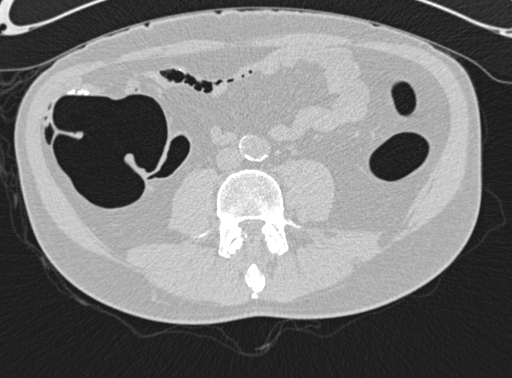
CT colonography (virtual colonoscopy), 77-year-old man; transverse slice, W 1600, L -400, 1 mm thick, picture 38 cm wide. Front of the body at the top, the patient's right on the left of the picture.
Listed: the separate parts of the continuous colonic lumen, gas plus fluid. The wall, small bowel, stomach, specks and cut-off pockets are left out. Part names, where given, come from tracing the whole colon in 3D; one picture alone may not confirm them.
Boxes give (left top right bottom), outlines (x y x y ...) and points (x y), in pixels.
The fluid lies against the anterior wall of the bowel, so the patient is prone (lying on the front).
Level: about 1 cm above the top of the iliac crests. 3 separate pieces of colon lumen.
1. Colonic loop, on the patient's right: (53 90 166 207); 4.2 cm wide; under 5% fluid, tagged (380 HU), up to 5 mm deep, fluid at (66 90 95 96).
2. Colonic loop, on the patient's left: (370 133 428 180); 2.9 cm wide; gas only.
3. Colonic loop, on the patient's left: (392 82 415 114); 1.5 cm wide; no fluid.
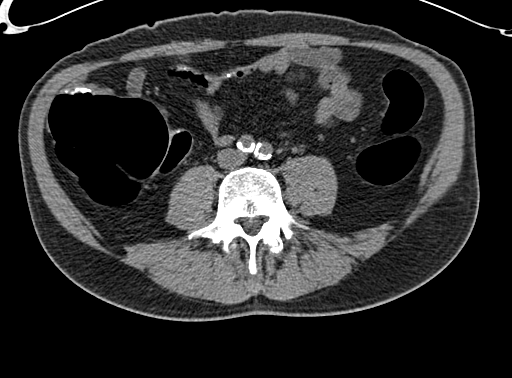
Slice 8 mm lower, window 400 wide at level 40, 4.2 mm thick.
Colon lumen: 4 pieces.
1. Colonic loop, on the patient's right: (49 88 166 179); 4.8 cm wide; under 5% fluid, about 100 HU, up to 7 mm deep, fluid at (62 88 103 96).
2. Colonic loop, on the patient's right: (84 180 137 203); 1.7 cm wide; gas-filled, no fluid.
3. Colonic loop, on the patient's left: (359 139 417 183); 2.9 cm wide; gas-filled, no fluid.
4. Colonic loop, on the patient's left: (384 72 421 129); 2.3 cm wide; gas only.
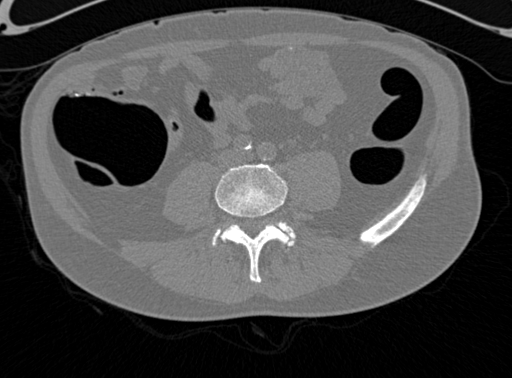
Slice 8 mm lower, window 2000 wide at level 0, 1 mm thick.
Colon lumen: 4 pieces.
1. Colonic loop, on the patient's right: (53 96 166 185); 5.3 cm wide; gas-filled, no fluid.
2. Colonic loop, on the patient's right: outline (75 162 85 164 91 168 100 171 108 177 111 183 100 185 85 180 80 175 78 167); 1.1 cm wide; filled with gas.
3. Colonic loop, on the patient's left: (351 147 402 183); 2.6 cm wide; gas-filled, no fluid.
4. Colonic loop, on the patient's left: (373 68 421 140); 2.4 cm wide; gas only.